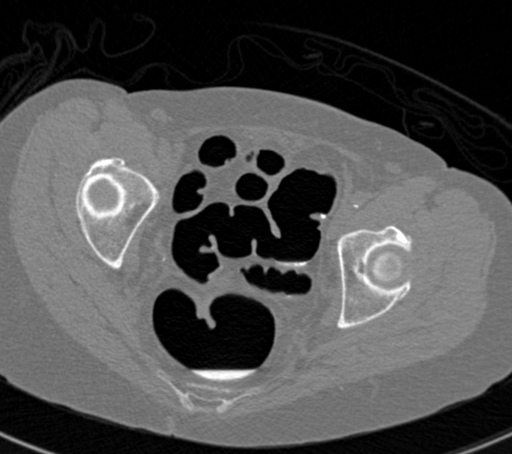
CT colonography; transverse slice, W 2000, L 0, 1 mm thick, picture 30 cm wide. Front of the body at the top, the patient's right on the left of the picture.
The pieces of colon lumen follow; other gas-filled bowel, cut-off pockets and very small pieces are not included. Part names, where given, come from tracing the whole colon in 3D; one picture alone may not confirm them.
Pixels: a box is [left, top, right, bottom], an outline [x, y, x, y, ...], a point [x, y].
Position: supine (face up), as the fluid layers on the posterior side.
Height: about 10 cm below the top of the iliac crests. 3 separate pieces of colon lumen.
Rectum near the sigmoid colon at [153, 290, 273, 380]: 3.4 cm wide, 10% of it is fluid, tagged (860 HU), up to 8 mm deep, fluid at [191, 367, 255, 380]. Sigmoid colon, across the midline, at outline [300, 169, 332, 178, 335, 188, 327, 212, 308, 214, 318, 222, 319, 239, 306, 264, 282, 265, 273, 256, 261, 256, 254, 237, 248, 254, 225, 255, 213, 233, 207, 236, 210, 245, 201, 244, 197, 249, 200, 254, 213, 253, 218, 264, 206, 274, 205, 281, 192, 277, 177, 263, 173, 255, 176, 225, 216, 203, 227, 206, 229, 217, 235, 214, 237, 206, 260, 209, 270, 233, 280, 239, 281, 230, 268, 202, 282, 180]: 2.6 cm wide, under 5% fluid, tagged (380 HU), up to 4 mm deep, fluid at [279, 260, 307, 266]. Sigmoid colon, near the midline, at outline [257, 265, 261, 267, 264, 275, 267, 274, 270, 268, 278, 271, 281, 275, 290, 271, 293, 271, 296, 275, 304, 275, 309, 279, 310, 285, 305, 292, 271, 290, 259, 286, 250, 282, 241, 270, 243, 269, 248, 272, 252, 267]: 1.1 cm wide, no fluid.